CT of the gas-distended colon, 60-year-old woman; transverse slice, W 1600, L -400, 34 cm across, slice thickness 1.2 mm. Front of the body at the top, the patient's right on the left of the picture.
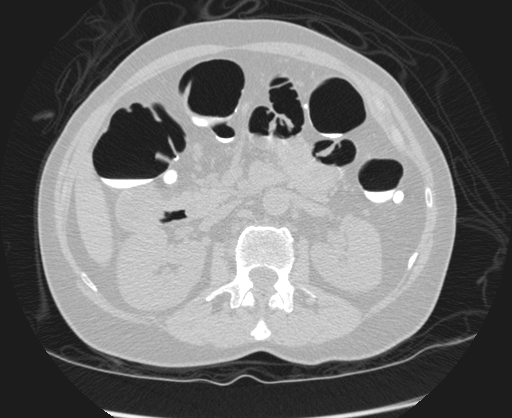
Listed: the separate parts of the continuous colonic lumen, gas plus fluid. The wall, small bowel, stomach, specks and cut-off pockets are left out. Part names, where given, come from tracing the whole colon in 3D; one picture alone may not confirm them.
Boxes give (left top right bottom), outlines (x y x y ...) and points (x y), in pixels.
Position: supine (face up), as the fluid layers on the posterior side.
Level: about 8 cm above the iliac crests. The open lumen of the colon shows in 5 places.
Hepatic flexure running into the ascending colon, on the patient's right, at (93 104 184 187): 3.9 cm wide, about 5% fluid, contrast-tagged, about 1140 HU, up to 8 mm deep, fluid at (100 176 153 187). Transverse colon near the hepatic flexure, on the patient's right, at (180 60 243 125): 3.3 cm wide, about 5% fluid, tagged bright, near 620 HU, up to 9 mm deep, fluid at (192 112 213 125). Transverse colon near the hepatic flexure, near the midline, at (213 124 233 137): 0.8 cm wide, gas, with bright residue at its wall. Transverse colon, on the patient's left, at (310 78 364 137): 3.4 cm wide, a little fluid, contrast-tagged, about 1500 HU, up to 3 mm deep, fluid at (324 133 340 137). Descending colon, on the patient's left, at (359 160 402 202): 2.5 cm wide, 25% of it is fluid, tagged (1210 HU), up to 11 mm deep, fluid at (364 187 397 202).